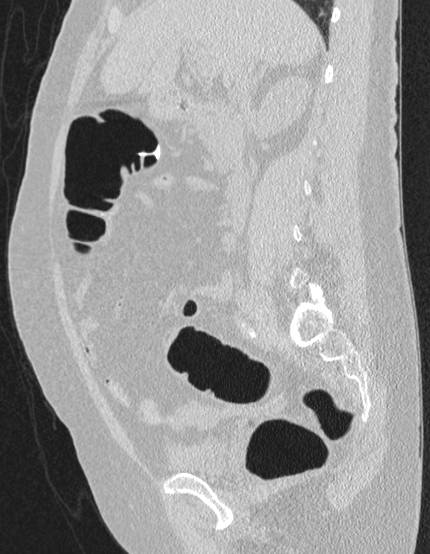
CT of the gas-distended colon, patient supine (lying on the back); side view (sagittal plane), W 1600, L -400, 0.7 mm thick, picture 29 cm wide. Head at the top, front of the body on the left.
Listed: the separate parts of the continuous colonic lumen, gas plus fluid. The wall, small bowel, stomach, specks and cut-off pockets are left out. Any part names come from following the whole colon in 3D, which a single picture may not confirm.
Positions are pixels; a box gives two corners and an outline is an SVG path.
The plane lies 3 cm right of the midline. 5 separate pieces of colon lumen.
| Part | Place | Width | Content |
| --- | --- | --- | --- |
| transverse colon running into the right colic (hepatic) flexure | outline M106 110L123 113L150 130L160 146L159 158L144 165L145 157L152 152H136L138 169L133 162L130 171L122 164L118 195L101 199L112 204L109 208L79 207L70 203L64 191L69 130L73 121L81 117L105 122L100 114Z | 3.9 cm | a little fluid, contrast-tagged, about 720 HU, up to 6 mm deep, fluid at x1=152 y1=144 x2=160 y2=159 |
| transverse colon | x1=67 y1=211 x2=104 y2=240 | 1.8 cm | no fluid |
| sigmoid colon | outline M186 327L204 332L251 361L261 363L268 372L264 393L254 401L236 402L219 398L209 387L194 386L189 381L188 371L177 370L168 358L171 345Z | 3.2 cm | filled with gas |
| rectum | x1=246 y1=420 x2=327 y2=478 | 3.7 cm | no fluid |
| upper rectum or lowest sigmoid colon | outline M315 390L324 391L330 397L332 405L338 412L339 410L340 413L344 412L351 415L348 426L341 436L333 439L327 436L318 418L319 414L306 404L304 397L306 394Z | 1.7 cm | filled with gas |